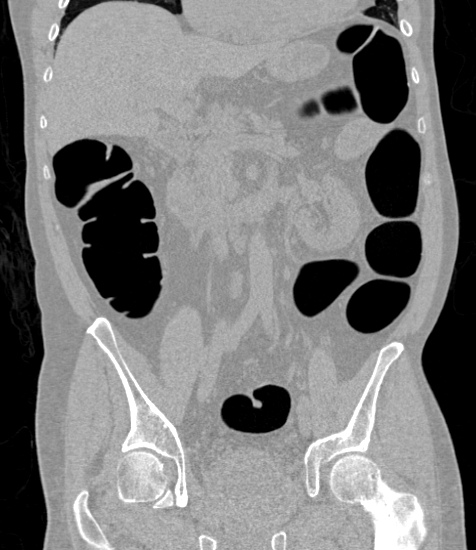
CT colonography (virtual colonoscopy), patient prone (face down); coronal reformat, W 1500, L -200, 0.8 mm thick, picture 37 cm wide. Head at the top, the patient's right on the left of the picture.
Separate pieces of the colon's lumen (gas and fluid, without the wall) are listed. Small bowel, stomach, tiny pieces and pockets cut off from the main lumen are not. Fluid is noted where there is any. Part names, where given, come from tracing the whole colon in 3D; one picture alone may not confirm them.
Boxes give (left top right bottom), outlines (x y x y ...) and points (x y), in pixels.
The open lumen of the colon shows in 10 places.
1. Colon, on the patient's right: outline (83 139 104 144 105 161 109 160 114 145 120 147 129 157 131 167 88 183 81 198 73 206 67 206 56 195 53 160 63 147); 3.5 cm wide.
2. Colon, on the patient's right: (79 173 161 317); 4.4 cm wide.
3. Colon, near the midline: (222 385 289 432); 2.4 cm wide.
4. Colon, on the patient's left: (294 260 357 315); 3.4 cm wide.
5. Colon, on the patient's left: (324 90 355 112); 1.5 cm wide.
6. Colon, on the patient's left: outline (354 26 372 27 368 36 353 51 350 52 341 50 337 44 339 36 344 31); 1.6 cm wide.
7. Colon, on the patient's left: (347 280 409 332); 3.6 cm wide.
8. Colon, on the patient's left: (353 30 407 122); 4.0 cm wide.
9. Colon, on the patient's left: (366 130 419 216); 4.2 cm wide.
10. Colon, on the patient's left: (366 221 420 277); 4.1 cm wide.